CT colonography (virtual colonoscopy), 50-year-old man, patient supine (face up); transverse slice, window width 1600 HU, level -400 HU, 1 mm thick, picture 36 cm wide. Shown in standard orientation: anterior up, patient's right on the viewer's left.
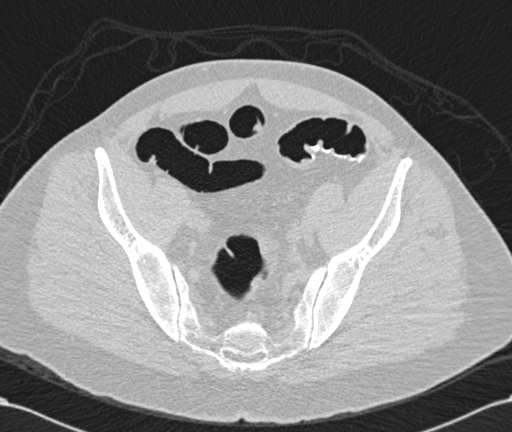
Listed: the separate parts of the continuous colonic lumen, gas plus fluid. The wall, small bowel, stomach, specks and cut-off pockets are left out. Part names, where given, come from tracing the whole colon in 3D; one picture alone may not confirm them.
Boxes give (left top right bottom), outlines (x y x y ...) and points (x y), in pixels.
Level: about 8 cm below the iliac crests. 2 separate pieces of colon lumen.
Rectosigmoid region, near the midline, at (214 236 261 295): 2.2 cm wide, filled with gas. Sigmoid colon near the descending colon, on the patient's left, at (279 118 364 161): 2.1 cm wide, about 10% fluid, tagged (340 HU), up to 6 mm deep, fluid at (309 143 331 152) and (337 152 363 160).